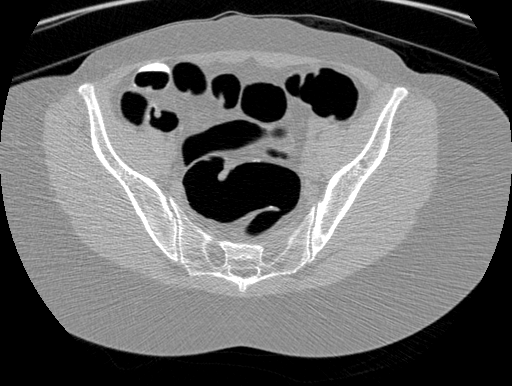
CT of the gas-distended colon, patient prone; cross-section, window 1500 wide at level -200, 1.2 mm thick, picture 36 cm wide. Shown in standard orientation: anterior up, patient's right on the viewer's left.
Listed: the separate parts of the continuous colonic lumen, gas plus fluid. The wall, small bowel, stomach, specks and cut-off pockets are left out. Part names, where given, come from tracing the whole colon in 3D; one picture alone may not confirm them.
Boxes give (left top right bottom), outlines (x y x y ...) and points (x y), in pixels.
Height: about 7 cm below the iliac crests. Colon lumen: 3 pieces.
1. Cecum, on the patient's right: (121 92 146 124); 1.6 cm wide; gas only.
2. Sigmoid colon near the rectum, across the midline: outline (214 157 222 160 222 169 216 175 220 182 245 163 267 163 294 172 299 179 296 203 270 226 253 233 248 227 259 214 281 209 269 204 230 221 203 215 191 206 183 180 196 163); 3.3 cm wide; no fluid.
3. Sigmoid colon, on the patient's left: outline (321 69 331 69 347 77 353 84 357 93 354 109 349 116 339 119 332 113 326 116 319 115 309 102 304 101 299 95 293 95 287 89 286 82 290 77 298 75 300 88 308 74 312 74 314 78 320 74); 2.9 cm wide; no fluid.